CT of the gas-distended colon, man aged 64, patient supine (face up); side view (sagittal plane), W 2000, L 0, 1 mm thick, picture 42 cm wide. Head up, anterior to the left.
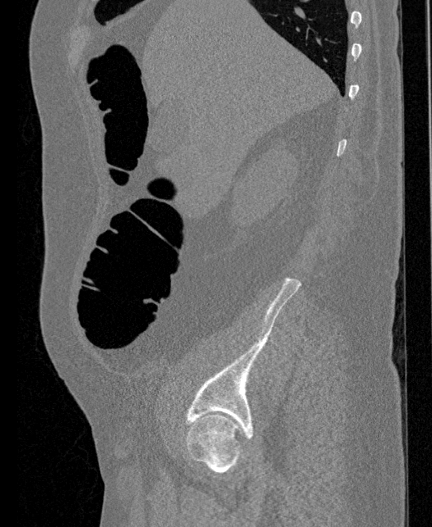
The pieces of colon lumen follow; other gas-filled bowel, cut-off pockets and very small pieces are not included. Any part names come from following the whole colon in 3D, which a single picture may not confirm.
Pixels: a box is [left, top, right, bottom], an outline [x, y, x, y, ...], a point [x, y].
The plane lies 9 cm right of the midline. 5 separate pieces of colon lumen.
1. Loop of colon: outline [124, 211, 173, 248, 178, 262, 169, 274, 168, 295, 158, 301, 151, 297, 142, 299, 144, 304, 156, 306, 151, 313, 153, 320, 125, 345, 104, 348, 87, 337, 77, 306, 82, 286, 100, 291, 82, 283, 94, 283, 83, 274, 95, 248, 109, 252, 97, 244, 97, 239, 107, 230, 119, 232, 110, 224, 114, 216]; 6.4 cm wide; gas only.
2. Loop of colon: [87, 45, 147, 169]; 4.3 cm wide; gas only.
3. Loop of colon: [110, 170, 128, 184]; 1.3 cm wide; gas only.
4. Loop of colon: outline [140, 199, 164, 202, 177, 212, 182, 225, 180, 232, 182, 238, 179, 247, 173, 246, 161, 233, 131, 210, 132, 204]; 2.6 cm wide; gas-filled, no fluid.
5. Loop of colon: [148, 179, 174, 198]; 1.9 cm wide; no fluid.